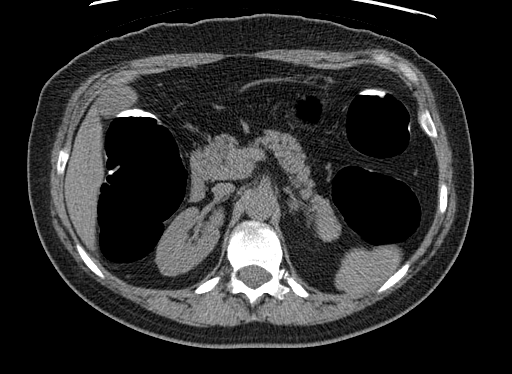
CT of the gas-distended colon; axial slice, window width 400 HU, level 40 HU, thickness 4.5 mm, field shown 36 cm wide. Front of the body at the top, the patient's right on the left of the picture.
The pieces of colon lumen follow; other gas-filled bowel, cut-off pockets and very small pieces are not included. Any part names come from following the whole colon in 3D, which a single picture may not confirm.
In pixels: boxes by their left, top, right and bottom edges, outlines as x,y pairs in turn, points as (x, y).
The fluid lies against the front wall of the bowel, so the patient is prone.
Height: about 14 cm above the top of the iliac crests. The open lumen of the colon shows in 3 places.
1. Right colic (hepatic) flexure, on the patient's right: (l=99, t=110, r=185, b=260); 4.8 cm wide; a little fluid, tagged bright, near 1010 HU, up to 7 mm deep, fluid at (l=117, t=110, r=153, b=119).
2. Descending colon near the splenic flexure, on the patient's left: (l=333, t=168, r=419, b=241); 4.4 cm wide; gas-filled, no fluid.
3. Transverse colon near the splenic flexure, on the patient's left: (l=347, t=90, r=408, b=156); 4.1 cm wide; 5% of it is fluid, tagged bright, near 250 HU, up to 9 mm deep, fluid at (l=360, t=90, r=391, b=101).
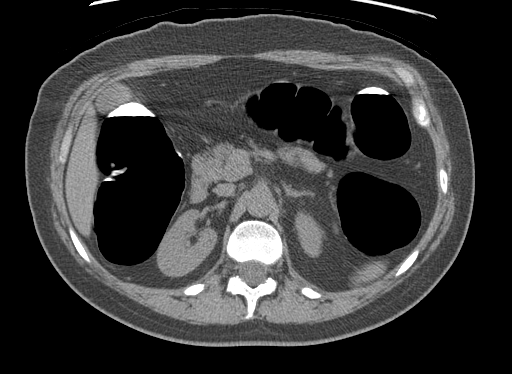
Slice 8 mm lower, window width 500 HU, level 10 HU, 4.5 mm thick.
The open lumen of the colon shows in 4 places.
1. Transverse colon running into the right colic (hepatic) flexure, on the patient's right: (l=94, t=103, r=183, b=263); 5.1 cm wide; fluid fills about 5%, tagged bright, near 1350 HU, up to 11 mm deep, fluid at (l=108, t=103, r=153, b=118).
2. Transverse colon, on the patient's left: outline (280,84,295,88,293,100,302,88,317,90,327,98,329,107,324,118,327,119,335,109,337,121,343,128,342,152,338,156,316,148,314,138,300,135,287,138,277,125,268,125,257,115,255,109,260,106,262,94); 2.8 cm wide; no fluid.
3. Descending colon near the splenic flexure, on the patient's left: (l=338, t=174, r=419, b=252); 4.9 cm wide; filled with gas.
4. Transverse colon near the splenic flexure, on the patient's left: (l=352, t=88, r=409, b=158); 3.4 cm wide; 5% of it is fluid, tagged (1250 HU), up to 6 mm deep, fluid at (l=359, t=88, r=387, b=95).
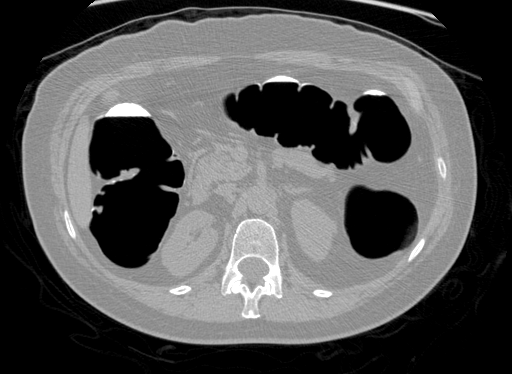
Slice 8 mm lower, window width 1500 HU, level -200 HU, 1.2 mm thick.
3 separate pieces of colon lumen.
1. Transverse colon running into the right colic (hepatic) flexure, on the patient's right: (l=90, t=103, r=183, b=267); 4.7 cm wide; fluid fills about 5%, contrast-tagged, about 1380 HU, up to 11 mm deep, fluid at (l=100, t=103, r=148, b=118).
2. Transverse colon, on the patient's left: outline (277,76,295,79,298,92,302,83,324,91,331,98,330,109,337,101,342,102,351,136,362,114,355,109,355,102,366,91,383,92,408,127,410,139,406,150,394,160,381,161,365,144,366,155,359,152,360,163,339,168,332,161,316,158,313,143,284,146,278,140,278,132,273,136,258,134,253,127,247,129,229,116,225,103,231,94,237,102,240,92,248,86,257,85,260,92,268,79); 3.7 cm wide; under 5% fluid, tagged bright, near 1010 HU, up to 6 mm deep, fluid at (l=266, t=76, r=297, b=83) and (l=364, t=90, r=384, b=96).
3. Descending colon, on the patient's left: (l=345, t=187, r=416, b=257); 4.4 cm wide; gas-filled, no fluid.